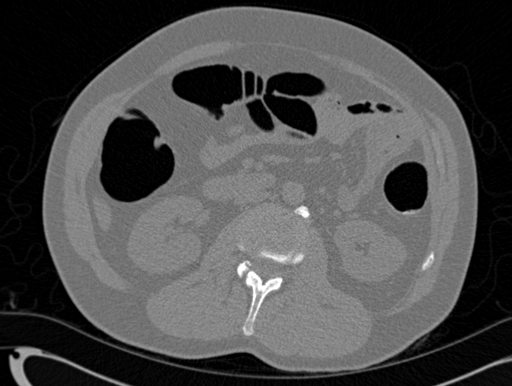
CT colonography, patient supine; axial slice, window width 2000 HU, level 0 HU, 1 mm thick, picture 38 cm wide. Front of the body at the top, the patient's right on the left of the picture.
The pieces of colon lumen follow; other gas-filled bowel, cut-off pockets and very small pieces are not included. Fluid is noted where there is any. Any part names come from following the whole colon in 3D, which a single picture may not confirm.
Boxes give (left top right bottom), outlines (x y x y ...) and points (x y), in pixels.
The slice lies about 7 cm above the top of the iliac crests. The open lumen of the colon shows in 4 places.
Ascending colon, on the patient's right, at (100 110 173 201): 4.4 cm wide. Transverse colon near the right colic (hepatic) flexure, on the patient's right, at outline (215 65 227 66 230 70 233 67 237 68 240 72 241 86 240 97 229 103 223 102 220 106 222 113 218 113 217 118 207 107 181 97 173 88 173 80 178 74): 3.0 cm wide. Transverse colon, near the midline, at (245 72 253 95): 0.7 cm wide. Descending colon, on the patient's left, at (385 163 426 214): 3.1 cm wide, fluid fills about 5%, up to 5 mm deep, fluid at (399 208 419 214).